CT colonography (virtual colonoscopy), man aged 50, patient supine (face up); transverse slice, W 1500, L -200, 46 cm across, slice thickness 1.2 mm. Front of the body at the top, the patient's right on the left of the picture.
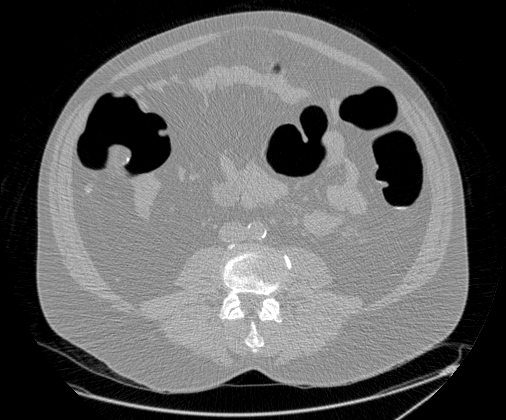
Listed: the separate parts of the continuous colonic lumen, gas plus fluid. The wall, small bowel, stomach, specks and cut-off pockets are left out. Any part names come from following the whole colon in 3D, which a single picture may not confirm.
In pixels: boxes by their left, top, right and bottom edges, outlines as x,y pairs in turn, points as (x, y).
Level: about 4 cm above the top of the iliac crests. Colon lumen: 4 pieces.
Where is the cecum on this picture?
On the patient's right, outline (108,93,114,98,130,97,143,113,156,114,165,123,165,128,159,128,157,134,168,137,170,150,157,167,140,173,129,171,125,167,132,151,121,143,112,143,106,148,106,158,100,168,89,167,81,161,77,150,79,138,95,104), 4.2 cm wide, gas only.
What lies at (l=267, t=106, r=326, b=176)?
Sigmoid colon, 3.6 cm wide, filled with gas.
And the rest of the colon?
Descending colon, on the patient's left, (l=339, t=87, r=396, b=129), 3.5 cm wide, filled with gas.
Sigmoid-descending junction, on the patient's left, (l=373, t=131, r=421, b=209), 3.8 cm wide, no fluid.